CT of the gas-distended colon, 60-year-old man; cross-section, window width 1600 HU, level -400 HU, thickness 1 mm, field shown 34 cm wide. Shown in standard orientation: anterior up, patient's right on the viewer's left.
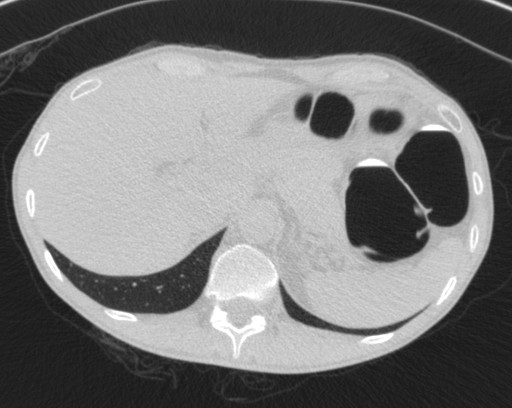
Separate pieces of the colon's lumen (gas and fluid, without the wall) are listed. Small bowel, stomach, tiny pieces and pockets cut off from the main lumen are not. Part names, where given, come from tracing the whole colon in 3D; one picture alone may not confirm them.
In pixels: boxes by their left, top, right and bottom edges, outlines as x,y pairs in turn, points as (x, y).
Position: prone (lying on the front), as the fluid layers on the anterior side.
Level: about 16 cm above the iliac crests. The open lumen of the colon shows in 5 places.
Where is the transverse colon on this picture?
On the patient's left, (l=296, t=98, r=310, b=117), 0.8 cm wide, gas-filled, no fluid; on the patient's left, (l=311, t=93, r=352, b=137), 2.5 cm wide, no fluid; on the patient's left, (l=371, t=111, r=400, b=131), 1.2 cm wide, gas only; on the patient's left, (l=396, t=125, r=467, b=225), 4.1 cm wide, fluid fills about 5%, contrast-tagged, about 560 HU, up to 7 mm deep, fluid at (l=419, t=125, r=452, b=134).
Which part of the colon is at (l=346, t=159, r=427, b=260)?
Descending colon near the splenic flexure, 4.5 cm wide, 5% of it is fluid, tagged (550 HU), up to 7 mm deep, fluid at (l=356, t=159, r=388, b=168).